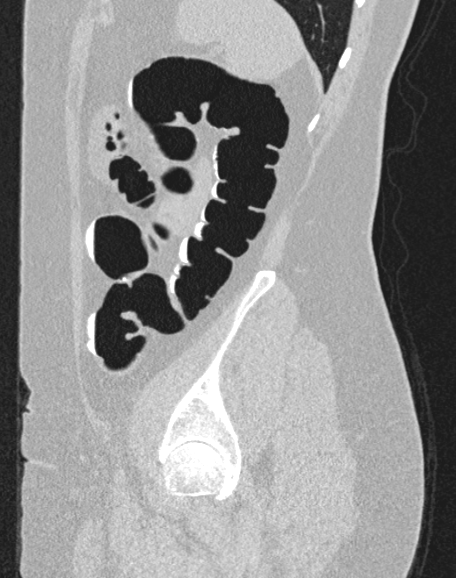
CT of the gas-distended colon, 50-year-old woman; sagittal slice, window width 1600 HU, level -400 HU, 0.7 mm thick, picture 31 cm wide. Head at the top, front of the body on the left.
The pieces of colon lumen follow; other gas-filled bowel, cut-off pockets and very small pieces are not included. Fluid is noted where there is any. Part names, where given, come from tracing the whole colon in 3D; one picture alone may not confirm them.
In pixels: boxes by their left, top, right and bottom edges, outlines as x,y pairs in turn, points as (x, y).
Patient prone: fluid settles along the anterior wall.
The plane lies 9 cm left of the midline. 4 separate pieces of colon lumen.
1. Transverse colon: (l=86, t=216, r=147, b=278); 3.5 cm wide; 10% of it is fluid, contrast-tagged, about 640 HU, up to 7 mm deep, fluid at (l=86, t=222, r=95, b=257).
2. Sigmoid colon near the descending colon: outline (144,273,163,280,169,304,183,325,176,332,165,333,143,325,135,311,122,311,119,316,132,321,137,328,126,332,124,339,130,341,141,336,144,342,124,367,110,368,101,355,93,354,88,347,89,319,103,306,114,284,131,288,133,281); 2.6 cm wide; about 5% fluid, tagged bright, near 710 HU, up to 7 mm deep, fluid at (l=88, t=313, r=97, b=354).
3. Descending colon running into the left colic (splenic) flexure: outline (171,57,203,60,240,80,271,87,288,121,283,146,265,144,278,156,263,165,275,178,270,197,264,207,247,206,263,213,261,227,245,238,247,248,238,256,214,248,230,261,230,270,212,296,204,295,208,303,192,319,171,278,181,276,176,266,193,264,183,262,179,252,186,237,203,240,195,233,201,210,211,200,227,203,217,192,219,183,228,182,219,176,218,145,241,130,212,125,205,100,197,121,174,111,172,120,159,123,189,130,195,142,185,159,166,155,130,103,129,84,157,60); 3.7 cm wide; a little fluid, tagged (620 HU), fluid at (l=129, t=84, r=133, b=103), (l=195, t=208, r=207, b=236), (l=179, t=237, r=189, b=262) and (l=175, t=266, r=181, b=273).
4. Transverse colon: (l=163, t=167, r=191, b=192); 1.6 cm wide.